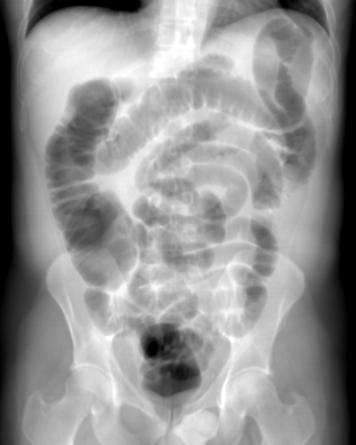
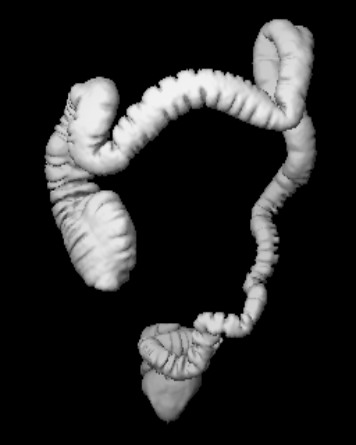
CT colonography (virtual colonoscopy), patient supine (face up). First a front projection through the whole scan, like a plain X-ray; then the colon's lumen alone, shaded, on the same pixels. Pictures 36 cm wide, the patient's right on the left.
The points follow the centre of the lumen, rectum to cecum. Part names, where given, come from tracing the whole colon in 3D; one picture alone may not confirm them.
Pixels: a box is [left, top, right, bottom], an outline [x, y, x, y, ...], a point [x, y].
Rectum: [174, 413] -> [185, 379] -> [170, 365] -> [156, 354].
Rectosigmoid region: [156, 354] -> [160, 339] -> [190, 338].
Sigmoid colon: [190, 338] -> [168, 347] -> [154, 356] -> [187, 371] -> [205, 345] -> [216, 325] -> [249, 319].
Junction of the sigmoid and descending colon: [249, 319] -> [254, 290] -> [266, 257] -> [265, 238].
Descending colon: [265, 238] -> [261, 213] -> [285, 184] -> [301, 156] -> [293, 118] -> [274, 84] -> [274, 47].
Splenic flexure: [274, 47] -> [289, 36] -> [296, 70].
Transverse colon: [296, 70] -> [292, 106] -> [264, 113] -> [230, 94] -> [193, 89] -> [157, 108] -> [132, 137] -> [104, 162] -> [88, 132] -> [91, 124].
Hepatic flexure: [91, 124] -> [94, 94] -> [88, 110].
Ascending colon: [88, 110] -> [70, 142] -> [70, 180] -> [73, 199].
Upper cecum or lowest ascending colon: [73, 199] -> [86, 226].
Cecum: [86, 226] -> [104, 249].
The colon measures 143 cm along its middle. Lumen volume: 1,310 mL gas, 50 mL fluid. The largest share of the fluid, 20 mL, is in the descending colon. The lumen is widest in the cecum (4.8 cm). The splenic flexure is 21 cm and the hepatic flexure 15 cm above the iliac crests.